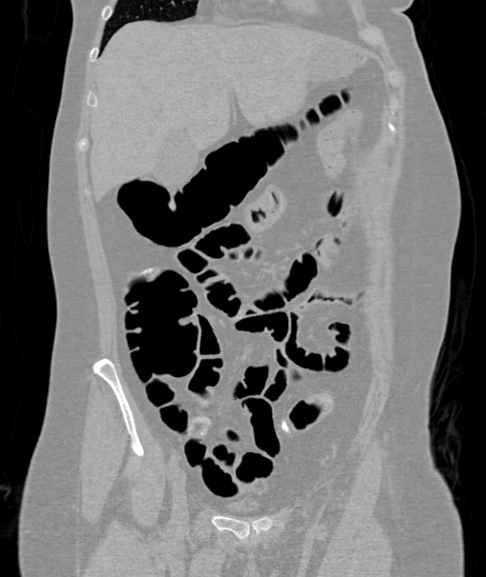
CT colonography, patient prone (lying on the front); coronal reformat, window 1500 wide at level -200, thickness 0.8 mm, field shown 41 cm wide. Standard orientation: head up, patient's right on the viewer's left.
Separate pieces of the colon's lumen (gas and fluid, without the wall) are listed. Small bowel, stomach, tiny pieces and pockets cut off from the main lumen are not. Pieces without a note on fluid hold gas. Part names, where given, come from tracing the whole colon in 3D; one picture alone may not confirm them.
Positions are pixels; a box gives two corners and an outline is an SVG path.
The open lumen of the colon shows in 5 places.
1. Colon, across the midline: outline M288 126L295 130V137L278 138L283 151L273 163H265L266 170L254 186L236 205L229 204L222 218L202 227L180 245L166 246L143 235L118 202L119 190L124 185L135 180L147 181L167 191V207L174 212L177 192L181 194L192 178L207 168L205 161L211 152L238 143L241 137L254 136L259 130Z; 4.2 cm wide.
2. Colon, on the patient's right: x1=125 y1=270 x2=197 y2=382; 4.3 cm wide.
3. Colon, on the patient's left: x1=290 y1=401 x2=318 y2=428; 1.8 cm wide.
4. Colon, on the patient's left: x1=307 y1=109 x2=318 y2=121; 0.8 cm wide.
5. Colon, on the patient's left: x1=320 y1=96 x2=339 y2=114; 1.1 cm wide.